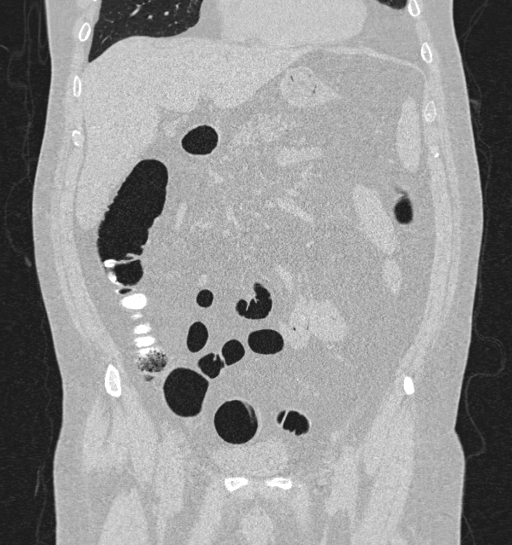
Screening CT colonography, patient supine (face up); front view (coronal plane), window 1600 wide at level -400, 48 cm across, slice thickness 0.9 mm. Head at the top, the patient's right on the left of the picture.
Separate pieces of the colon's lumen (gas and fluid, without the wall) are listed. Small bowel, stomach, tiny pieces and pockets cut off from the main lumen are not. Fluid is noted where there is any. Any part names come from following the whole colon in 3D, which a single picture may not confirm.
In pixels: boxes by their left, top, right and bottom edges, outlines as x,y pairs in turn, points as (x, y).
9 separate pieces of colon lumen.
1. Ascending colon near the right colic (hepatic) flexure, on the patient's right: outline (150,159,165,167,164,200,160,213,146,229,141,252,130,252,134,256,118,260,124,264,138,260,141,268,139,279,125,285,109,278,99,252,99,229,127,177,142,160); 4.3 cm wide; 5% of it is fluid, tagged (320 HU), fluid at (l=103, t=258, r=123, b=282).
2. Ascending colon, on the patient's right: (l=121, t=294, r=145, b=308); 1.4 cm wide; fluid-filled, almost no gas, contrast-tagged, about 640 HU.
3. Ascending colon near the cecum, on the patient's right: (l=135, t=324, r=148, b=332); 0.8 cm wide; filled with fluid, contrast-tagged, about 910 HU.
4. Cecum-ascending junction, on the patient's right: (l=136, t=337, r=154, b=345); 0.8 cm wide; fluid-filled, almost no gas, contrast-tagged, about 960 HU.
5. Cecum-ascending junction, on the patient's right: (l=136, t=349, r=165, b=371); 2.1 cm wide; part gas, part fluid.
6. Cecum, on the patient's right: (l=164, t=368, r=207, b=415); 3.8 cm wide.
7. Sigmoid colon, near the midline: (l=214, t=400, r=256, b=443); 3.3 cm wide.
8. Sigmoid colon, on the patient's left: (l=283, t=411, r=307, b=434); 1.5 cm wide.
9. Descending colon, on the patient's left: (l=395, t=200, r=411, b=222); 1.4 cm wide.